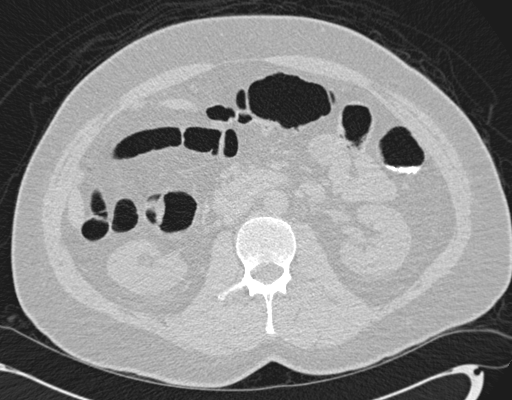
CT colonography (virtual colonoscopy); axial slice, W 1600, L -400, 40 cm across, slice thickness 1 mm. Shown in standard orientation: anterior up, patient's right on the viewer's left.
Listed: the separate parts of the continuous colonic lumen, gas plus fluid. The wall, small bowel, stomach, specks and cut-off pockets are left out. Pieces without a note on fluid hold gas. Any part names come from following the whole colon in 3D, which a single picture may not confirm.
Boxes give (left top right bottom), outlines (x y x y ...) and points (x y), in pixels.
Position: supine (lying on the back), as the fluid layers on the back side.
The slice lies about 9 cm above the iliac crests. 4 separate pieces of colon lumen.
| Part | Side | Place | Width | Content |
| --- | --- | --- | --- | --- |
| colonic loop | on the patient's right | (160 193 196 231) | 2.2 cm | gas |
| colonic loop | near the midline | (237 91 244 108) | 0.6 cm | gas |
| colonic loop | near the midline | (249 73 329 127) | 3.7 cm | gas |
| colonic loop | on the patient's left | (381 127 423 172) | 2.7 cm | about 15% fluid, tagged (790 HU), up to 7 mm deep, fluid at (387 164 419 172) |